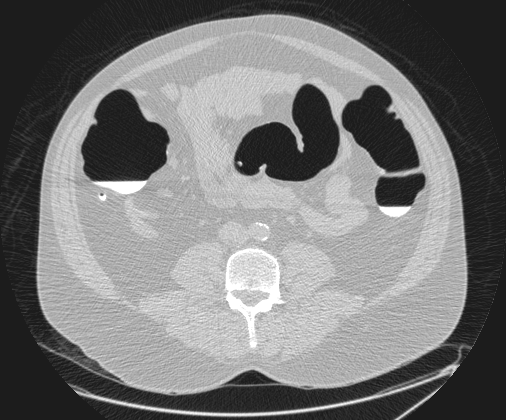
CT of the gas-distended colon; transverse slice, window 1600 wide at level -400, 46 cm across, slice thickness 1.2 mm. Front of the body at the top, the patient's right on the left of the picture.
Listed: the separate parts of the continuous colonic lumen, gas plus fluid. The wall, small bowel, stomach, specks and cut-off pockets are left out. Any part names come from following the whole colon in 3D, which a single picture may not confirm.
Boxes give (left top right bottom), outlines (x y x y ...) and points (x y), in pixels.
Patient supine (face up): fluid settles along the back wall.
The slice lies about 3 cm above the iliac crests. 4 separate pieces of colon lumen.
Cecum, on the patient's right, at (82 90 168 192): 6.7 cm wide, 10% of it is fluid, tagged bright, near 1080 HU, up to 13 mm deep, fluid at (94 179 144 192). Sigmoid colon, on the patient's left, at outline (307 84 323 94 337 127 338 145 332 161 302 180 270 176 265 162 252 174 238 170 235 163 239 167 243 163 235 161 235 156 243 138 266 124 286 126 295 138 297 150 304 151 303 135 293 118 293 104 299 90): 3.8 cm wide, gas only. Descending colon near the sigmoid colon, on the patient's left, at outline (371 86 379 86 388 94 390 103 385 110 388 114 394 113 393 118 399 119 409 134 417 155 416 166 387 170 377 164 343 125 342 115 347 104 359 100): 4.0 cm wide, no fluid. Sigmoid colon near the descending colon, on the patient's left, at (376 174 424 217): 3.3 cm wide, 20% of it is fluid, contrast-tagged, about 960 HU, up to 13 mm deep, fluid at (380 204 409 217).